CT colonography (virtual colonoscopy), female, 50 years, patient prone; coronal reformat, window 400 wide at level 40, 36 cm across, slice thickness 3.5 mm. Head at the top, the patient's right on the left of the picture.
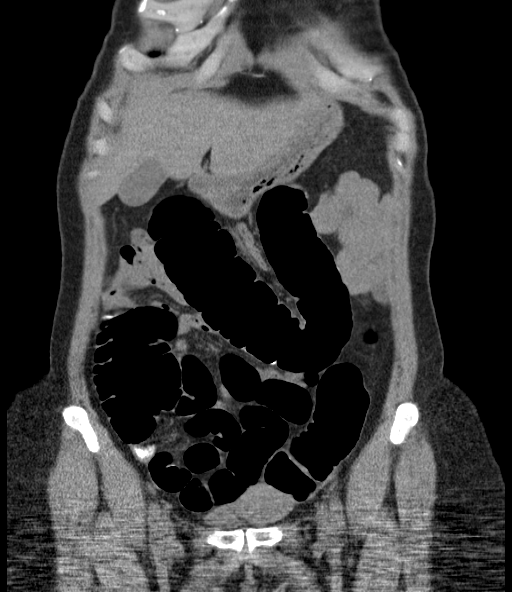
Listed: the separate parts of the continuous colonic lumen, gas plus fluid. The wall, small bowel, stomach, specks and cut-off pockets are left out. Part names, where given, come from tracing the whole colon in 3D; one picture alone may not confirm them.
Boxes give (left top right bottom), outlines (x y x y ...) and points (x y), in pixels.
5 separate pieces of colon lumen.
Cecum, on the patient's right, at (96 309 179 441): 4.2 cm wide, almost all gas. Transverse colon, across the midline, at outline (279 188 301 195 299 212 307 215 346 292 347 338 317 370 284 368 277 357 265 361 246 344 232 343 172 280 156 252 164 237 150 231 155 213 171 200 197 204 210 214 206 221 216 223 213 233 230 237 232 258 252 271 251 282 265 285 274 305 284 307 302 332 308 323 298 305 303 298 280 280 258 219 264 197): 4.5 cm wide, filled with gas. Colonic loop, on the patient's right, at outline (191 358 207 372 214 388 215 397 211 404 202 409 189 412 188 414 187 412 180 412 178 409 183 398 192 403 197 400 197 396 187 391 184 387 184 363): 1.8 cm wide, no fluid. Sigmoid colon, on the patient's left, at outline (279 453 282 453 299 474 305 487 305 495 303 497 296 497 295 491 282 489 266 479 267 468): 1.9 cm wide, filled with gas. Sigmoid colon near the descending colon, on the patient's left, at outline (338 365 350 365 357 370 367 404 352 446 336 463 328 462 329 470 317 478 299 457 295 442 316 423 320 382 327 371): 3.4 cm wide, gas-filled, no fluid.